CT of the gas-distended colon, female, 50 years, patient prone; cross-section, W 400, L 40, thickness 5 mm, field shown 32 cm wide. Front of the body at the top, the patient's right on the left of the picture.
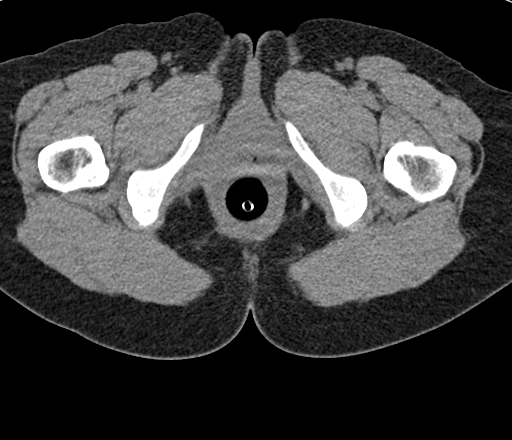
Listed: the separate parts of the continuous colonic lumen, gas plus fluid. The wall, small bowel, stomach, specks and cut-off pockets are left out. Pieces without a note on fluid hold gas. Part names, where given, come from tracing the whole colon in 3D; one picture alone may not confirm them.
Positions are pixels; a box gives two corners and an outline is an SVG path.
The slice lies about 18 cm below the top of the iliac crests. The open lumen of the colon shows in one place.
Rectum, near the midline, at outline M251 182L257 183L260 186L264 196L263 205L258 211L252 213L256 207L255 202L250 197L246 196L239 204L240 209L243 212L242 214H239L231 207L229 202V195L234 187L237 185Z: 1.0 cm wide.